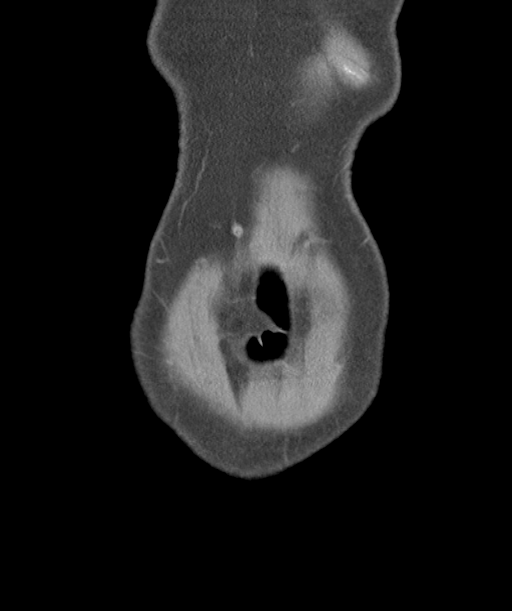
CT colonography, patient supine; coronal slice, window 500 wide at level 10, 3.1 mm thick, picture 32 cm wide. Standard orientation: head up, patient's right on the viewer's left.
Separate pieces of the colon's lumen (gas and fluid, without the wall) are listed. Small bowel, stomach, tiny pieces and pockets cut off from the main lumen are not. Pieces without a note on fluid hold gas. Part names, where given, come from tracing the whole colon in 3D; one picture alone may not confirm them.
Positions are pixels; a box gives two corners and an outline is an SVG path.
The open lumen of the colon shows in one place.
Transverse colon, near the midline, at x1=262 y1=287 x2=280 y2=307: 0.9 cm wide.